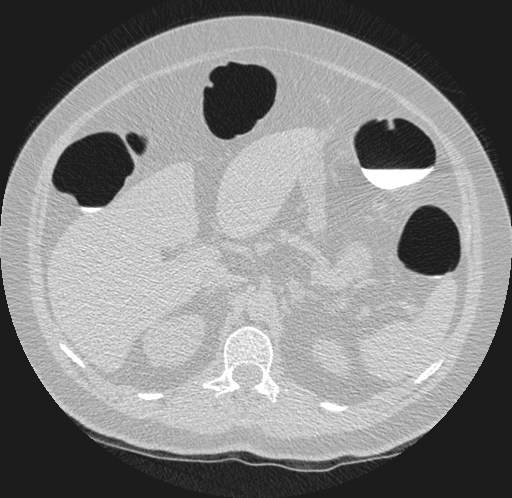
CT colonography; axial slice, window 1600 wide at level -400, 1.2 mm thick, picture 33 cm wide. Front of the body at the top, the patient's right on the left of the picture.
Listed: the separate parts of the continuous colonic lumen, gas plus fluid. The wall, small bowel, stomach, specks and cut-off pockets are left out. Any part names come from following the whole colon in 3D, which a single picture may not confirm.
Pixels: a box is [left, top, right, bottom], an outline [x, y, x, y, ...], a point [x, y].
The fluid lies against the posterior wall of the bowel, so the patient is supine.
Level: about 13 cm above the top of the iliac crests. The open lumen of the colon shows in 5 places.
1. Loop of colon, on the patient's right: [53, 133, 133, 205]; 4.1 cm wide; gas, with bright residue at its wall.
2. Loop of colon, on the patient's right: [127, 133, 144, 153]; 0.8 cm wide; gas only.
3. Loop of colon, near the midline: [204, 62, 275, 138]; 3.8 cm wide; no fluid.
4. Loop of colon, on the patient's left: [355, 119, 434, 188]; 3.7 cm wide; about 25% fluid, tagged (1540 HU), up to 15 mm deep, fluid at [363, 166, 430, 188].
5. Loop of colon, on the patient's left: [398, 206, 459, 274]; 3.7 cm wide; gas-filled, no fluid.